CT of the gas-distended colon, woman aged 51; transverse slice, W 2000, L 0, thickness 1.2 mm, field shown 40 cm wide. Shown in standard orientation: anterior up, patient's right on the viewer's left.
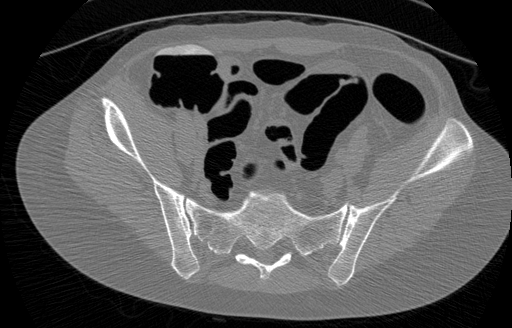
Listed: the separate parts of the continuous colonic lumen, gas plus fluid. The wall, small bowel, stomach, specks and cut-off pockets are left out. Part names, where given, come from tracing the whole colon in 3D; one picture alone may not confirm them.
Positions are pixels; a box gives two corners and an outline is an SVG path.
Patient prone (lying on the front): fluid settles along the front wall.
Level: about 5 cm below the iliac crests. 2 separate pieces of colon lumen.
Cecum, on the patient's right, at x1=150 y1=46 x2=223 y2=112: 3.9 cm wide, 10% of it is fluid, tagged (400 HU), up to 9 mm deep, fluid at x1=156 y1=46 x2=212 y2=56. Sigmoid colon, on the patient's left, at x1=373 y1=74 x2=423 y2=122: 2.7 cm wide, gas only.